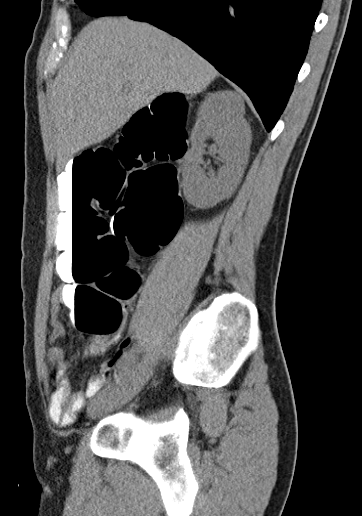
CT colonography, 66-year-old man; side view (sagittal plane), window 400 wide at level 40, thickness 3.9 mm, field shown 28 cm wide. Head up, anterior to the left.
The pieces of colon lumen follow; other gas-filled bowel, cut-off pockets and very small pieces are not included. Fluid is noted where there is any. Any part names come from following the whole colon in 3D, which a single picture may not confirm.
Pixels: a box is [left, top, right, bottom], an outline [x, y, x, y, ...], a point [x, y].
The fluid lies against the anterior wall of the bowel, so the patient is prone (lying on the front).
The plane lies 6 cm right of the midline. The open lumen of the colon shows in 4 places.
1. Transverse colon and cecum, joined on this picture: [56, 149, 126, 332]; 3.3 cm wide; fluid fills about 25%, tagged bright, near 820 HU, up to 17 mm deep, fluid at [56, 161, 77, 323].
2. Cecum: [98, 269, 137, 297]; 2.0 cm wide.
3. Transverse colon: [110, 165, 182, 254]; 4.3 cm wide.
4. Transverse colon running into the right colic (hepatic) flexure: [116, 93, 185, 165]; 2.9 cm wide.